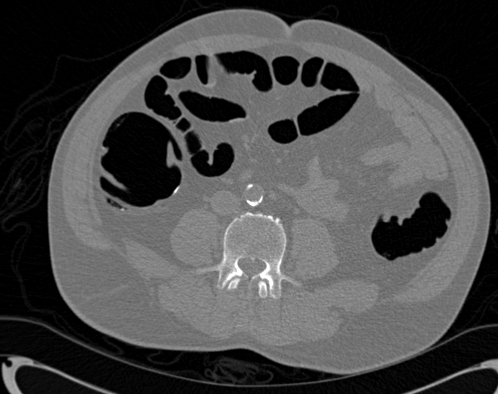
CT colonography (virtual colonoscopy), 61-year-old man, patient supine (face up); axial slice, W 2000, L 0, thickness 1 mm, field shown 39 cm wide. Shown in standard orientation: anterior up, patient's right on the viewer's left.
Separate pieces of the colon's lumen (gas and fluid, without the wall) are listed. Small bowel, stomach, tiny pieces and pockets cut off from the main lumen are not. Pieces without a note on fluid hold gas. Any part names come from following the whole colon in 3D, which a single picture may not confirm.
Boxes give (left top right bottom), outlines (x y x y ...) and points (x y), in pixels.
The slice lies about 1 cm above the top of the iliac crests. Colon lumen: 2 pieces.
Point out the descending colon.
On the patient's left, outline (428 193 438 196 448 208 449 217 444 220 446 229 443 234 436 236 434 242 427 247 422 246 418 251 410 251 392 259 379 253 372 240 372 233 379 220 388 223 394 216 401 226 405 219 411 218 416 209 421 207 420 200), 2.6 cm wide.
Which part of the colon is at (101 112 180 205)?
Ascending colon, 4.5 cm wide.